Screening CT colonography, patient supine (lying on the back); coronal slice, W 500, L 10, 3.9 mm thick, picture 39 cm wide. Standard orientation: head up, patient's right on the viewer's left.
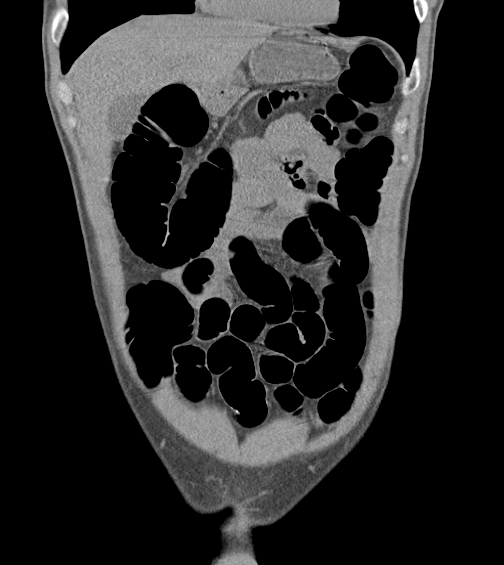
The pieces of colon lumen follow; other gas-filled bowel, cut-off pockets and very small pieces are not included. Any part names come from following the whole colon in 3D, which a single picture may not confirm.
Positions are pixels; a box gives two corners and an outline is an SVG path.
The open lumen of the colon shows in 12 places.
Transverse colon near the hepatic flexure, on the patient's right, at outline M136 125L163 141L168 149L179 150V157L173 161L179 167L178 176L175 181H168L174 186L173 191L167 201L158 203L165 209L161 249L172 233L174 206L192 197L188 190L193 175L209 164L228 177L226 209L211 243L180 264L162 266L147 260L133 248L118 223L112 199L113 185L119 182L113 178L116 161L121 154L135 157L125 147L129 136L152 142L134 131Z: 3.9 cm wide, gas only. Cecum, on the patient's right, at x1=127 y1=281 x2=192 y2=382: 4.3 cm wide, gas-filled, no fluid. Hepatic flexure, on the patient's right, at outline M172 85L190 90L206 116V129L194 143L183 144L177 141L158 122L142 112V108L152 96L173 94V91L165 88Z: 3.2 cm wide, filled with gas. Sigmoid colon, near the midline, at outline M226 337L233 338L248 350L253 367V377L249 381H257L263 388L265 414L257 423L245 424L240 421L242 411L230 404L222 393L220 379L236 364L231 362L217 373L210 369L209 350Z: 2.4 cm wide, gas only. Transverse colon, near the midline, at x1=212 y1=151 x2=228 y2=169: 0.9 cm wide, filled with gas. Sigmoid colon, on the patient's left, at x1=277 y1=387 x2=301 y2=409: 1.4 cm wide, filled with gas. Sigmoid colon, on the patient's left, at x1=319 y1=389 x2=350 y2=420: 1.8 cm wide, filled with gas. Transverse colon near the left colic (splenic) flexure, on the patient's left, at x1=329 y1=96 x2=354 y2=118: 1.7 cm wide, no fluid. Descending colon, on the patient's left, at outline M376 138H384L391 144V152L383 153L390 160L384 167L379 185L371 189L377 193L378 199L373 207L375 214L372 222L365 223L356 213L341 208V194L336 190V185L344 181L336 176V167L342 160L348 159V151L355 149L360 154Z: 3.0 cm wide, gas only. Left colic (splenic) flexure, on the patient's left, at x1=339 y1=46 x2=396 y2=103: 2.8 cm wide, gas only. Sigmoid colon, on the patient's left, at x1=345 y1=371 x2=359 y2=391: 0.8 cm wide, filled with gas. Descending colon, on the patient's left, at x1=361 y1=117 x2=373 y2=127: 0.7 cm wide, gas only.